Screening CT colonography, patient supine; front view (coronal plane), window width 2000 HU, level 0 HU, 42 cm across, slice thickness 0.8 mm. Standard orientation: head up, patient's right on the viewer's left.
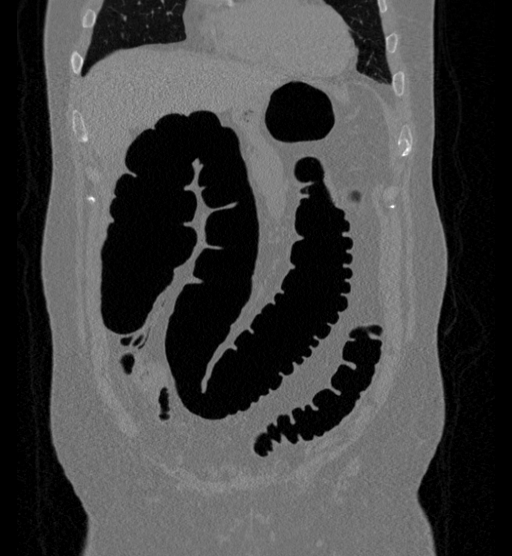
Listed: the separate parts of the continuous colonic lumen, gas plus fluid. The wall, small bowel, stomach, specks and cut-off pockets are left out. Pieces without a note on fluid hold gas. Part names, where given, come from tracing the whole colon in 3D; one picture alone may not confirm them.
Boxes give (left top right bottom), outlines (x y x y ...) and points (x y), in pixels.
Colon lumen: 3 pieces.
1. Transverse colon running into the ascending colon, across the midline: outline (197 111 211 112 234 133 257 222 250 292 206 364 202 394 215 364 228 349 237 350 234 342 244 331 254 334 254 319 284 294 283 281 296 267 292 248 304 239 296 229 296 212 315 182 297 178 300 160 318 161 329 201 348 222 341 236 351 240 345 250 351 259 341 264 351 271 343 279 349 291 339 294 346 306 336 311 334 323 326 322 327 335 312 336 317 344 308 345 310 354 301 355 300 363 291 362 290 373 277 373 276 388 244 410 215 418 183 403 165 344 185 285 204 282 193 273 197 258 205 249 224 248 207 242 207 219 238 204 206 204 198 157 182 187 196 202 192 218 182 222 195 233 190 255 173 267 170 282 134 331 111 330 102 313 102 250 115 220 110 210 116 185 124 175 137 177 126 164 127 152 163 117); 6.2 cm wide.
2. Sigmoid colon near the descending colon, on the patient's left: outline (356 329 364 330 368 338 379 340 380 345 370 381 358 392 351 410 322 434 313 434 311 439 304 439 298 432 293 443 281 431 279 441 269 439 271 450 266 450 266 455 256 452 259 437 268 433 271 424 276 427 280 416 287 416 293 425 296 420 292 411 295 409 303 412 309 406 313 411 319 410 313 398 320 391 328 389 337 396 342 393 331 380 341 365 353 371 357 368 353 361 343 358 346 342 356 339 350 337); 2.4 cm wide.
3. Transverse colon near the left colic (splenic) flexure, on the patient's left: (266 82 333 140); 4.7 cm wide.